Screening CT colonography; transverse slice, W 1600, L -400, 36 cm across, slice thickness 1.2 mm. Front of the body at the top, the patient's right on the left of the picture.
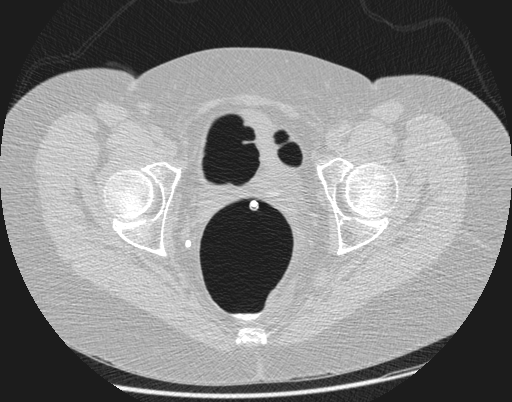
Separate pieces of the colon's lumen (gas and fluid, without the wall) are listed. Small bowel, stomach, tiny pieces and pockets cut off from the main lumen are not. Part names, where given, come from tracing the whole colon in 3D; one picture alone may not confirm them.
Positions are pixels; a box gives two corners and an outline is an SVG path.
Position: supine (face up), as the fluid layers on the back side.
Level: about 12 cm below the iliac crests. The open lumen of the colon shows in 4 places.
1. Rectum, near the midline: x1=200 y1=199 x2=292 y2=319; 6.1 cm wide; a little fluid, tagged bright, near 460 HU, up to 7 mm deep, fluid at x1=230 y1=310 x2=262 y2=319.
2. Cecum, near the midline: x1=203 y1=115 x2=259 y2=184; 3.1 cm wide; filled with gas.
3. Sigmoid colon, near the midline: x1=274 y1=131 x2=288 y2=143; 0.7 cm wide; gas-filled, no fluid.
4. Sigmoid colon, on the patient's left: x1=278 y1=143 x2=301 y2=165; 1.4 cm wide; gas-filled, no fluid.